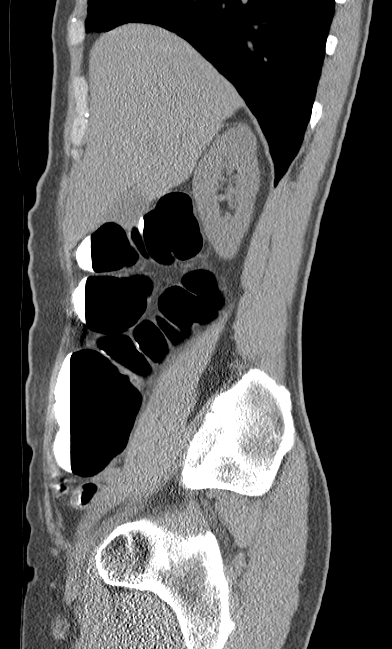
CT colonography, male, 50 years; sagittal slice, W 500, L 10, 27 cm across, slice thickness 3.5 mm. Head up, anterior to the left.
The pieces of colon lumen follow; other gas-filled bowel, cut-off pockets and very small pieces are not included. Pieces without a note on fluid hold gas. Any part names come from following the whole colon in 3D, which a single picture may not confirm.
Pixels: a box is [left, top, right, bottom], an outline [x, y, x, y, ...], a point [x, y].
Patient prone (face down): fluid settles along the front wall.
The plane lies 6 cm right of the midline. 10 separate pieces of colon lumen.
Cecum at [55, 350, 140, 475]: 5.6 cm wide, about 20% fluid, tagged (1180 HU), up to 13 mm deep, fluid at [55, 355, 72, 472]. Transverse colon at [74, 277, 145, 332]: 3.8 cm wide, fluid fills about 15%, tagged bright, near 1050 HU, up to 10 mm deep, fluid at [74, 277, 87, 323]. Transverse colon at [76, 223, 137, 271]: 2.9 cm wide, fluid fills about 25%, contrast-tagged, about 1160 HU, up to 13 mm deep, fluid at [76, 236, 94, 271]. Cecum near the ascending colon at outline [120, 337, 129, 339, 137, 352, 143, 357, 147, 365, 145, 371, 137, 371, 132, 369, 130, 366, 122, 363, 100, 346, 100, 343, 105, 339]: 1.5 cm wide. Transverse colon running into the right colic (hepatic) flexure at [132, 230, 145, 254]: 0.4 cm wide. Transverse colon at [135, 277, 149, 291]: 0.6 cm wide. Upper cecum or lowest ascending colon at [135, 322, 165, 358]: 1.7 cm wide. Right colic (hepatic) flexure at [139, 193, 201, 261]: 3.2 cm wide, a little fluid, tagged bright, near 2130 HU, up to 4 mm deep, fluid at [139, 220, 144, 231]. Upper cecum or lowest ascending colon at [159, 319, 176, 338]: 0.6 cm wide. Ascending colon at outline [197, 271, 206, 272, 212, 277, 214, 294, 219, 300, 215, 303, 213, 315, 201, 321, 194, 319, 185, 330, 163, 313, 160, 308, 160, 299, 172, 287, 179, 287, 195, 298, 201, 299, 201, 295, 190, 290, 183, 283, 184, 277]: 2.2 cm wide.